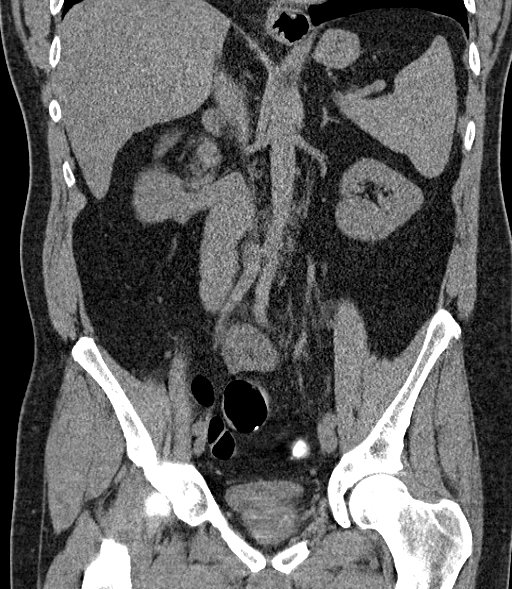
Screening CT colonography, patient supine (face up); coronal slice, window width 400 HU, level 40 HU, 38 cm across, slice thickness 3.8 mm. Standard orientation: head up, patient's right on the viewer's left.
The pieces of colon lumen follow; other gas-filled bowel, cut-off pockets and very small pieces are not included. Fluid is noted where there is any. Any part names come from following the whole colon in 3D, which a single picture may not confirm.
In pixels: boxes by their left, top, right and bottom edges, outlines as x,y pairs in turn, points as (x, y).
The open lumen of the colon shows in one place.
Sigmoid colon, near the midline, at (l=225, t=382, r=265, b=425): 2.3 cm wide.